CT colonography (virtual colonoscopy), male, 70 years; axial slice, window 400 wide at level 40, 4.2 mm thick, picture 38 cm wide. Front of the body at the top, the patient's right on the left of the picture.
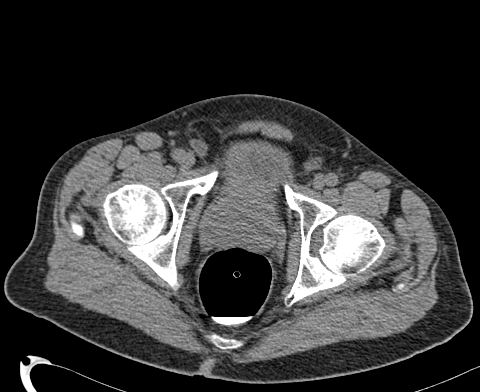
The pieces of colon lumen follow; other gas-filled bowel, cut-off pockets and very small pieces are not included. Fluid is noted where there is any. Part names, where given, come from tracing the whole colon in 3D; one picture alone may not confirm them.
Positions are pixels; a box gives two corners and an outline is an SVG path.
Patient supine: fluid settles along the back wall.
Height: about 14 cm below the iliac crests. Colon lumen: one piece.
1. Loop of colon, near the midline: x1=200 y1=250 x2=270 y2=323; 5.2 cm wide; fluid fills about 5%, contrast-tagged, about 880 HU, up to 7 mm deep, fluid at x1=212 y1=315 x2=251 y2=323.